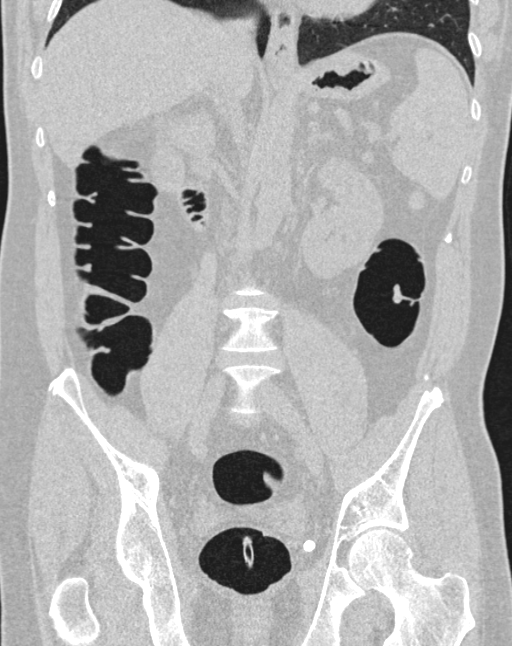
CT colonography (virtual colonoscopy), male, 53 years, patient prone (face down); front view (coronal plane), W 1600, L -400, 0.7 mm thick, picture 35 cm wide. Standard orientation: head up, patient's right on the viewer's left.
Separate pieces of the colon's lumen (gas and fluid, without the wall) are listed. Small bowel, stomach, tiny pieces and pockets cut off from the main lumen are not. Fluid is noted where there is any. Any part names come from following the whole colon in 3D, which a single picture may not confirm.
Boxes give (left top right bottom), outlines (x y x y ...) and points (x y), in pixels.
6 separate pieces of colon lumen.
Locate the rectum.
Near the midline, (199 528 290 594), 4.1 cm wide.
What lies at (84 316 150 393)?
Cecum, 2.8 cm wide.
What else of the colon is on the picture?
Ascending colon near the cecum, on the patient's right, (74 147 156 301), 2.7 cm wide.
Cecum-ascending junction, on the patient's right, (86 295 128 323), 1.6 cm wide.
Rectosigmoid region, near the midline, (213 451 281 503), 3.4 cm wide.
Descending colon, on the patient's left, (354 239 423 345), 2.8 cm wide.